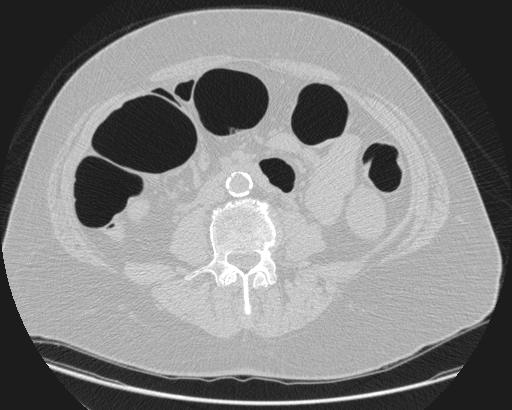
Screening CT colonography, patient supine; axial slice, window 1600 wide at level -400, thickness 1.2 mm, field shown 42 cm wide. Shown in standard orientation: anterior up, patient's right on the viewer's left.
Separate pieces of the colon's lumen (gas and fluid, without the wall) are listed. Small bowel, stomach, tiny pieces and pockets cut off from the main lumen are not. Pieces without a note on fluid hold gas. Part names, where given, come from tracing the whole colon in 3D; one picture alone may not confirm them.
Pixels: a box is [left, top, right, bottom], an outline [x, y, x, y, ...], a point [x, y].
Height: about 1 cm above the top of the iliac crests. 5 separate pieces of colon lumen.
| Part | Side | Place | Width |
| --- | --- | --- | --- |
| cecum | on the patient's right | [75, 157, 141, 226] | 4.4 cm |
| ascending colon | on the patient's right | [92, 96, 196, 172] | 6.1 cm |
| transverse colon | near the midline | [194, 69, 267, 134] | 4.7 cm |
| transverse colon | on the patient's left | [292, 84, 347, 144] | 4.2 cm |
| descending colon | on the patient's left | [363, 144, 400, 191] | 2.4 cm |